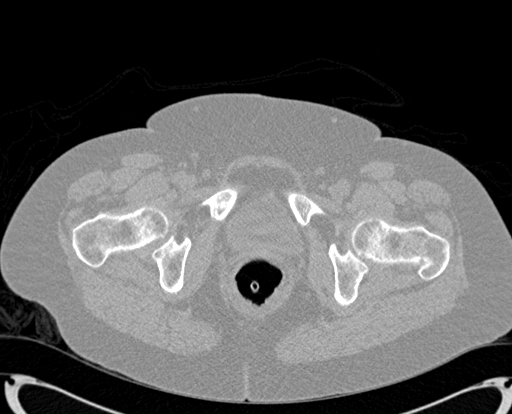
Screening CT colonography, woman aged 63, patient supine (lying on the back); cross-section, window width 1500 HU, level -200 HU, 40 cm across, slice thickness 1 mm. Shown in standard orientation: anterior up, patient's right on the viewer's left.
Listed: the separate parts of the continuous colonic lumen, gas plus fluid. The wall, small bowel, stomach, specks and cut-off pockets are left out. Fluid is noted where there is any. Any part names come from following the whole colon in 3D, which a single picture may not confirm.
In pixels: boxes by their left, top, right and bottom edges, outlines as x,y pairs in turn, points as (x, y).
Height: about 16 cm below the top of the iliac crests. Colon lumen: one piece.
1. Rectum, near the midline: outline (251,262,266,262,278,269,281,274,278,283,264,298,263,302,259,304,241,293,236,279,236,275,240,270); 2.9 cm wide.
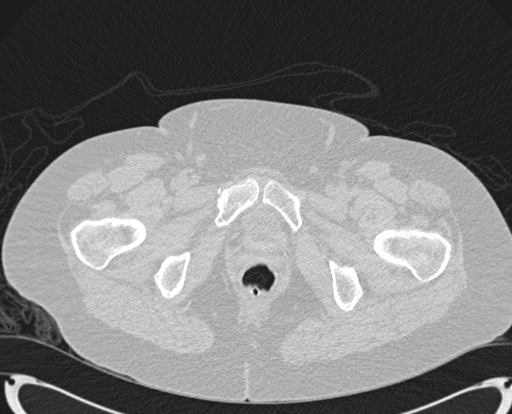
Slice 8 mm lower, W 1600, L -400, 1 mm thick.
Colon lumen: one piece.
1. Rectum, near the midline: (l=243, t=266, r=273, b=289); 1.4 cm wide.